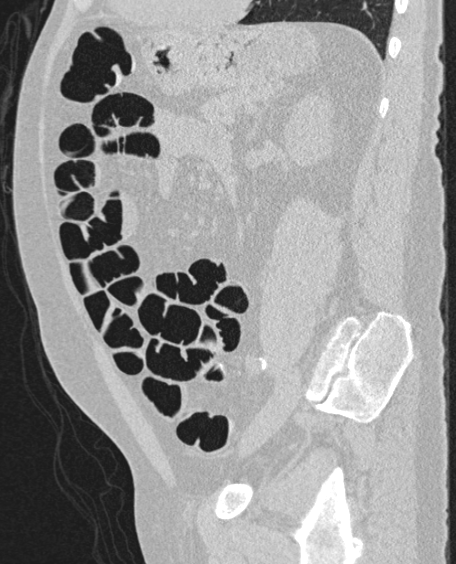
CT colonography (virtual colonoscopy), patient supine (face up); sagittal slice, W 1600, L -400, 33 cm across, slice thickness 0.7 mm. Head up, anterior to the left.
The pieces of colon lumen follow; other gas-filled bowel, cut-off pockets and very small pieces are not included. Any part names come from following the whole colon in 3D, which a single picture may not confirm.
In pixels: boxes by their left, top, right and bottom edges, outlines as x,y pairs in turn, points as (x, y).
The plane lies 5 cm left of the midline. Colon lumen: 2 pieces.
Transverse colon at outline (99,28,107,28,120,36,123,49,130,57,130,69,124,74,120,65,113,63,110,71,114,73,114,83,104,83,106,91,96,93,90,101,77,101,62,93,61,83,65,74,71,70,73,55,81,36,89,33,101,42,103,40,95,30): 2.9 cm wide, gas, with bright residue at its wall. Sigmoid colon at (l=177, t=412, r=227, b=450): 2.0 cm wide, no fluid.